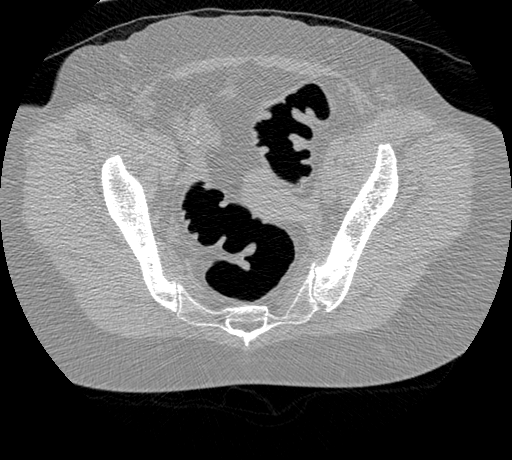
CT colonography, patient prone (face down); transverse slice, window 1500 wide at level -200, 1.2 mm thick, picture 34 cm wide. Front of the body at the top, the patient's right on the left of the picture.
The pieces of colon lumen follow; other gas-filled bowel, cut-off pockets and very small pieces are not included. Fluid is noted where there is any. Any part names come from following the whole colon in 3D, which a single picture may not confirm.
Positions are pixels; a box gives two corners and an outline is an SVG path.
The slice lies about 8 cm below the iliac crests. The open lumen of the colon shows in 2 places.
Sigmoid colon, near the midline, at outline M201 182L198 185L205 191L222 193L217 204L220 208L229 204L240 206L251 219L283 230L292 243L291 262L277 283L258 298L225 295L206 279V273L220 261L249 271L251 264L245 258L254 254L257 244L251 241L230 252L223 248L228 238L224 233L212 244L199 241L200 234L188 228L191 219L186 218L188 212L183 204L187 193Z: 2.4 cm wide. Sigmoid colon, near the midline, at outline M310 84L316 85L323 93L328 113L323 119L307 105L303 112L295 106L291 107V117L311 132L309 138L296 132H290L286 137L295 152H309L308 157L298 161L309 166V172L293 182L274 171L265 155L270 148L265 144L258 145L261 139L255 127L262 120L272 117V107L281 103L284 105L289 95Z: 1.8 cm wide.
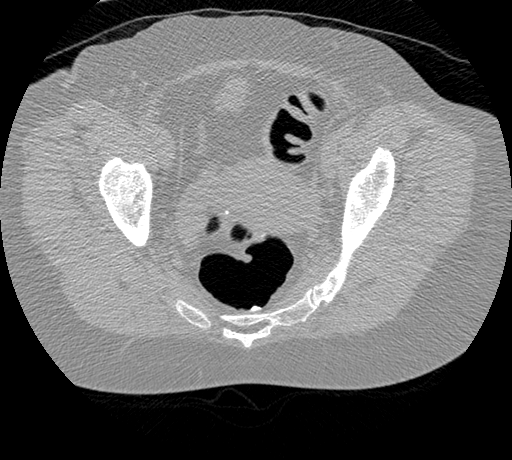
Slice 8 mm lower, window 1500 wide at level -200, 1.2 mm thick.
2 separate pieces of colon lumen.
Sigmoid colon near the rectum, near the midline, at outline M267 239L281 241L288 249L292 263L284 280L262 306L254 303L249 308H237L215 297L203 285L199 273L205 257L221 254L248 264L253 256L246 250Z: 2.9 cm wide. Sigmoid colon, near the midline, at outline M282 109L292 118L306 125L311 134L308 139L301 138L290 132L283 134V138L294 146L291 145L286 147L285 152L291 156L302 155L304 157L297 161H288L277 157L274 152L276 150L274 146L276 145L271 142L273 139L270 136L274 129L272 128L273 124Z: 1.2 cm wide.
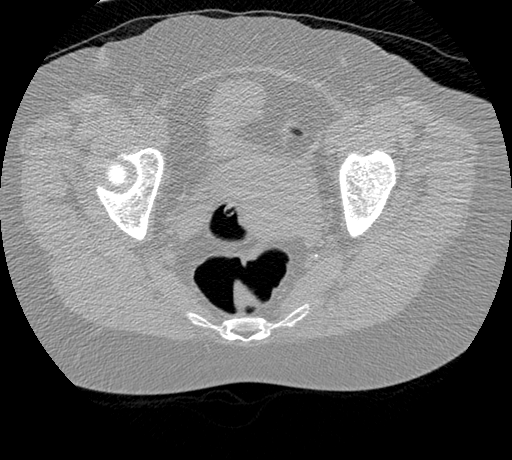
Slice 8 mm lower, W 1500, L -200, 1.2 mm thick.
Colon lumen: 2 pieces.
Sigmoid colon near the rectum, near the midline, at outline M269 251L284 253L287 259L278 284L271 288L269 297L263 300L240 278H234L231 286L234 312L214 304L194 278L197 268L208 260L238 258L245 268L248 262L255 261Z: 2.4 cm wide. Rectum at outline M223 205L224 206L222 209V213L226 217H231L235 213L236 222L240 226L239 227L244 231L241 235L242 236L239 238L219 236L218 233L212 231L213 230L211 228V222L214 213L220 206Z: 1.4 cm wide.